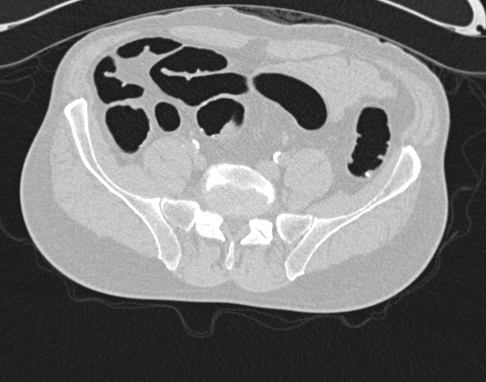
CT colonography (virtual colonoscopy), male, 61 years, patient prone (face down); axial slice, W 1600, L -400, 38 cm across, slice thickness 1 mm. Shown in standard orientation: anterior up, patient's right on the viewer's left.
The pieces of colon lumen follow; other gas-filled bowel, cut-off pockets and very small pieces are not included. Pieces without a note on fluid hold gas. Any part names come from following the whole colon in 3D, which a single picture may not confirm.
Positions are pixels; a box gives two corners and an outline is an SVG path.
Height: about 4 cm below the iliac crests. 4 separate pieces of colon lumen.
1. Cecum, on the patient's right: x1=106 y1=106 x2=148 y2=151; 2.8 cm wide.
2. Sigmoid colon, near the midline: x1=197 y1=99 x2=243 y2=134; 2.1 cm wide.
3. Sigmoid colon, on the patient's left: outline M261 74H280L291 77L312 88L324 104L323 123L311 129L302 126L292 113L256 87L255 78Z; 2.6 cm wide.
4. Junction of the sigmoid and descending colon, on the patient's left: outline M366 108H377L384 112L389 137L385 141L384 153H379L376 156L377 159L381 160L380 163L358 175L353 173L348 165L354 161L352 154L358 144L357 139L362 136L357 131V125L362 111Z; 2.2 cm wide.